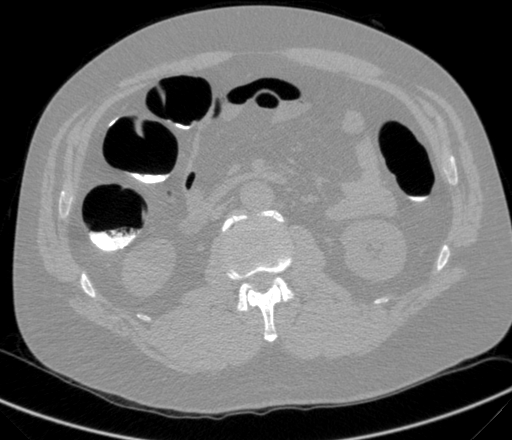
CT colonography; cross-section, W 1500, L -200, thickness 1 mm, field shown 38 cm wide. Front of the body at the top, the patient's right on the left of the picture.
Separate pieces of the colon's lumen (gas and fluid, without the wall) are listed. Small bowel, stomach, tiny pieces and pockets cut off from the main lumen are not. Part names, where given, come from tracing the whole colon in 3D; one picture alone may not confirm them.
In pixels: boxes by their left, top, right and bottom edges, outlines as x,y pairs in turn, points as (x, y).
The fluid lies against the posterior wall of the bowel, so the patient is supine (face up).
The slice lies about 8 cm above the top of the iliac crests. 4 separate pieces of colon lumen.
1. Ascending colon, on the patient's right: (l=83, t=185, r=143, b=251); 3.7 cm wide; fluid fills about 25%, tagged bright, near 670 HU, up to 19 mm deep, fluid at (l=90, t=226, r=139, b=251).
2. Transverse colon, on the patient's right: (l=103, t=118, r=176, b=182); 3.3 cm wide; fluid fills about 10%, tagged (870 HU), up to 10 mm deep, fluid at (l=125, t=170, r=168, b=182).
3. Transverse colon, on the patient's right: (l=147, t=76, r=210, b=128); 3.2 cm wide; under 5% fluid, tagged (730 HU), up to 5 mm deep, fluid at (l=175, t=122, r=188, b=128).
4. Descending colon, on the patient's left: outline (391,122,405,127,426,153,433,181,423,200,409,198,386,162,379,138,381,129); 2.9 cm wide; 5% of it is fluid, contrast-tagged, about 410 HU, up to 6 mm deep, fluid at (l=408, t=194, r=427, b=201).